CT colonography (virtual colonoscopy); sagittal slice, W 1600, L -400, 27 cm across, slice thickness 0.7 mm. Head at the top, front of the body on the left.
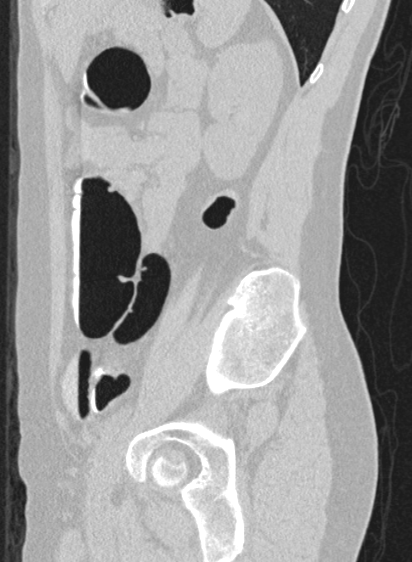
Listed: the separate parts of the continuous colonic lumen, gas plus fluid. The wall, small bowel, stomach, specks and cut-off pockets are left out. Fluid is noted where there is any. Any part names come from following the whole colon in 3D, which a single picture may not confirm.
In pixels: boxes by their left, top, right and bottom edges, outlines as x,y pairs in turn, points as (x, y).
Position: prone (lying on the front), as the fluid layers on the front side.
The plane lies 6 cm left of the midline. Colon lumen: 4 pieces.
1. Transverse colon: (l=72, t=178, r=139, b=337); 4.3 cm wide; about 10% fluid, tagged (760 HU), up to 8 mm deep, fluid at (l=72, t=178, r=83, b=316).
2. Transverse colon: (l=81, t=47, r=149, b=108); 3.6 cm wide; a little fluid, tagged (280 HU), fluid at (l=81, t=83, r=89, b=98).
3. Sigmoid colon: outline (120,375,125,375,128,377,129,382,127,387,116,396,108,400,104,407,98,409,96,403,97,384,103,376,109,376,112,377,113,380,116,380); 1.4 cm wide; gas, with bright residue at its wall.
4. Descending colon: outline (219,197,226,197,232,199,233,207,229,209,229,212,226,215,224,222,213,228,212,226,209,226,204,222,203,217,206,210); 1.4 cm wide.